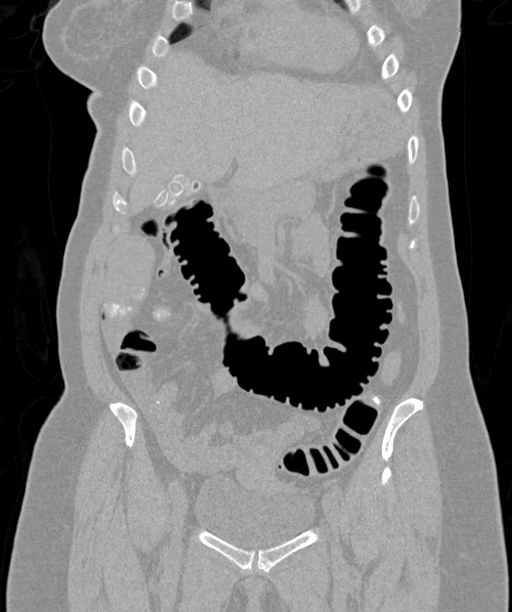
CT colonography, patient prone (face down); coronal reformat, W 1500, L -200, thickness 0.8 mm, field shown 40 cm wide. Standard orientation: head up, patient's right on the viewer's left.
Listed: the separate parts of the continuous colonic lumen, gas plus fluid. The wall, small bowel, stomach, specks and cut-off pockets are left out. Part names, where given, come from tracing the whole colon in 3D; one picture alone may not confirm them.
In pixels: boxes by their left, top, right and bottom edges, outlines as x,y pairs in turn, points as (x, y).
Colon lumen: 10 pieces.
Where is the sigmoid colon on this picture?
On the patient's left, outline (298,449,301,450,304,454,304,459,308,470,308,473,306,475,297,471,289,470,284,463,285,456,288,453,293,455), 1.4 cm wide, no fluid; on the patient's left, (l=310, t=449, r=326, b=472), 0.7 cm wide, no fluid; on the patient's left, (l=324, t=446, r=337, b=467), 0.4 cm wide, no fluid; on the patient's left, outline (340,429,349,436,358,440,359,447,355,452,347,450,337,439,336,435), 1.1 cm wide, no fluid; sigmoid colon near the descending colon, on the patient's left, (l=344, t=401, r=376, b=433), 2.1 cm wide, filled with gas.
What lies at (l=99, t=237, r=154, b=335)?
Cecum near the ascending colon, 3.2 cm wide, filled with fluid, untagged (60 HU).
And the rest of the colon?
Cecum, on the patient's right, (l=150, t=306, r=173, b=319), 1.1 cm wide, filled with fluid, near 120 HU.
Transverse colon running into the right colic (hepatic) flexure, on the patient's right, outline (201,201,210,206,212,212,205,221,212,223,212,230,228,246,227,255,234,259,244,276,237,292,245,298,232,299,225,320,212,310,209,301,199,300,201,295,194,292,199,283,191,284,195,274,186,278,182,272,188,260,179,261,181,256,174,251,180,241,178,238,171,241,171,234,178,225,173,218,181,209,189,210), 3.3 cm wide, no fluid.
Transverse colon, on the patient's left, outline (377,177,386,185,375,212,377,244,385,250,379,263,386,273,376,276,391,290,375,296,390,300,385,311,391,318,378,325,387,331,384,341,372,344,380,348,370,358,377,362,375,372,358,383,359,393,324,410,241,387,223,362,229,334,243,341,260,337,269,356,282,344,299,343,308,355,316,351,322,367,330,365,326,347,347,351,329,336,339,293,332,276,344,264,337,258,339,237,360,235,344,230,341,216,367,213,345,202,354,184), 3.8 cm wide, filled with gas.
Splenic flexure running into the transverse colon, on the patient's left, (l=369, t=167, r=383, b=175), 0.7 cm wide, filled with gas.